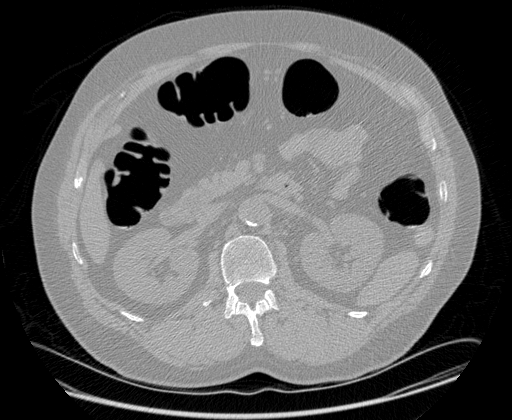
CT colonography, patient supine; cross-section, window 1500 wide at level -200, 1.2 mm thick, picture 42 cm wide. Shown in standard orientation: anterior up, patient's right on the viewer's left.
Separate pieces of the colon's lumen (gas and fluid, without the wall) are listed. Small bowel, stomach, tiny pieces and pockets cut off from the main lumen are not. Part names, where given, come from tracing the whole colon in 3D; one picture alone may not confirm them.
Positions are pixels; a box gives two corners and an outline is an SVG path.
The slice lies about 8 cm above the top of the iliac crests. The open lumen of the colon shows in 5 places.
1. Hepatic flexure running into the ascending colon, on the patient's right: outline M126 143L164 150L168 154L166 160L155 156L151 160L155 164L166 165L169 172L158 173L160 178L168 179V183L159 186L160 196L152 207L145 209L133 205L139 214L138 221L119 225L112 222L108 215L109 193L105 174L110 170L113 172L110 185L115 187L122 175L131 173L115 165L117 154L122 152L136 159L142 158V153L124 148Z; 2.9 cm wide; no fluid.
2. Hepatic flexure, on the patient's right: x1=132 y1=129 x2=144 y2=139; 0.8 cm wide; gas only.
3. Transverse colon near the hepatic flexure, on the patient's right: outline M224 57L242 61L247 69L248 98L244 108L236 109L231 100L228 105L232 115L228 119L220 120L214 111V121L208 122L200 112L198 116L203 124L194 125L185 114L166 109L160 103L158 92L163 84L172 83L179 101L178 76L188 73L194 81L197 73Z; 3.6 cm wide; gas-filled, no fluid.
4. Transverse colon, on the patient's left: x1=283 y1=59 x2=337 y2=115; 4.1 cm wide; gas only.
5. Descending colon, on the patient's left: x1=379 y1=178 x2=428 y2=224; 2.7 cm wide; filled with gas.